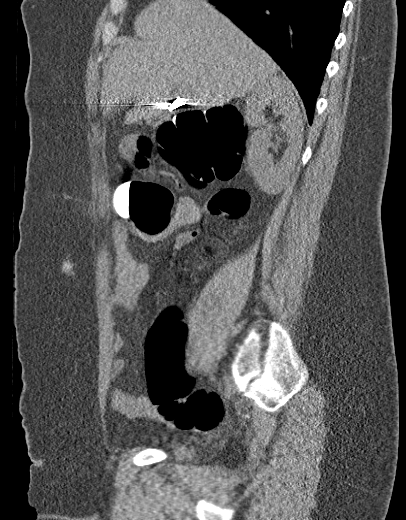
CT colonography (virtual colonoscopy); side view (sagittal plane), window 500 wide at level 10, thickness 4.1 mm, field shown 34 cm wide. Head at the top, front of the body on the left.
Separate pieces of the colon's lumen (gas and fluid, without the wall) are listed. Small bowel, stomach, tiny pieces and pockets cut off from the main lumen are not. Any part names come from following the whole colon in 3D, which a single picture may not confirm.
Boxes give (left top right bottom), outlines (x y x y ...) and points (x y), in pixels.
The fluid lies against the front wall of the bowel, so the patient is prone.
The plane lies 5 cm right of the midline. 4 separate pieces of colon lumen.
1. Colon: (113 181 172 232); 3.5 cm wide; about 25% fluid, contrast-tagged, about 940 HU, up to 17 mm deep, fluid at (113 181 133 216).
2. Colon: (146 309 193 403); 3.1 cm wide; filled with gas.
3. Colon: (158 106 244 184); 4.1 cm wide; gas-filled, no fluid.
4. Colon: outline (199 391 204 392 204 396 207 398 211 395 215 396 220 404 221 414 216 423 211 427 206 429 199 428 196 421 189 428 180 427 176 423 179 416 177 412 169 419 159 408 160 406 175 403 180 411 187 404 188 399); 2.3 cm wide; filled with gas.